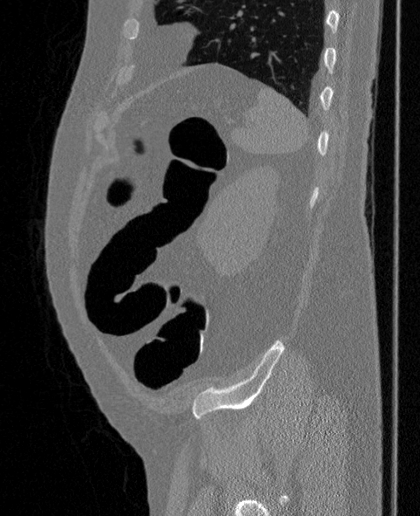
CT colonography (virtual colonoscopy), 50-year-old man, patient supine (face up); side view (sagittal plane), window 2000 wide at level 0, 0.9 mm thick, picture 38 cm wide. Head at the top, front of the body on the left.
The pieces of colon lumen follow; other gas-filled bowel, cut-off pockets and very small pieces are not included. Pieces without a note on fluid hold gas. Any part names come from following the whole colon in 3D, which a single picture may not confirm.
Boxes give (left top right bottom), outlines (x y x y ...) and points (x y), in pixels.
The plane lies 11 cm left of the midline. The open lumen of the colon shows in 5 places.
Descending colon near the sigmoid colon at outline (174 160 215 175 207 198 187 228 156 246 153 261 112 299 119 303 128 293 151 283 165 292 164 306 155 318 130 333 105 333 89 318 86 308 85 293 92 265 119 230 160 203 168 202 163 186): 4.1 cm wide. Transverse colon at (108 181 130 205): 1.8 cm wide. Sigmoid colon at outline (190 301 208 314 208 321 197 331 204 334 203 350 197 353 193 362 181 369 176 378 160 387 147 386 136 376 134 364 137 353 154 340 166 341 158 333 168 321 185 313 187 307 183 304): 4.0 cm wide, fluid fills about 5%, tagged (480 HU), up to 6 mm deep, fluid at (205 313 208 322) and (199 332 204 351). Splenic flexure at (169 118 225 169): 3.8 cm wide. Sigmoid-descending junction at (170 286 179 302): 0.8 cm wide.